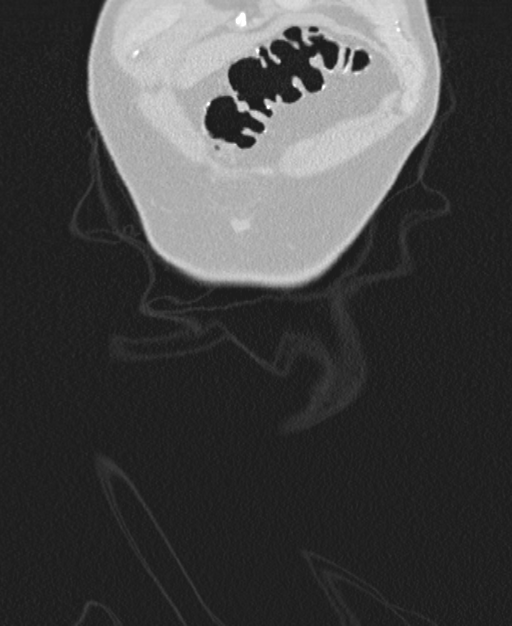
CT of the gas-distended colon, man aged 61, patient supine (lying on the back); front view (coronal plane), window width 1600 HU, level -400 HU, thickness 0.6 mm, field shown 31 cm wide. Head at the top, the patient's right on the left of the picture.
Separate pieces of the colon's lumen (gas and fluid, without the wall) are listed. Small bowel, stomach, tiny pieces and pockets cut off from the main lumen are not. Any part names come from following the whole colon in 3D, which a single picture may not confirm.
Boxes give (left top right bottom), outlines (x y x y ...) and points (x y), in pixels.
The open lumen of the colon shows in 3 places.
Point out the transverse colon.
Near the midline, outline (224 96 231 97 238 112 248 112 253 119 262 124 263 129 261 131 255 131 248 126 243 126 240 130 241 134 253 137 254 141 250 146 241 148 235 141 227 141 221 136 214 138 207 128 206 116 211 102 217 97), 2.0 cm wide, gas only; near the midline, outline (293 26 305 46 314 44 313 36 334 43 336 60 329 68 319 50 310 55 308 63 322 79 320 88 310 91 292 75 290 83 300 95 293 101 284 101 279 93 274 100 265 96 268 116 239 100 229 69 247 58 259 59 267 68 260 48 280 64 271 45 286 41 299 50 298 41 284 34), 2.1 cm wide, filled with gas; on the patient's left, (352 51 368 70), 0.8 cm wide, no fluid.